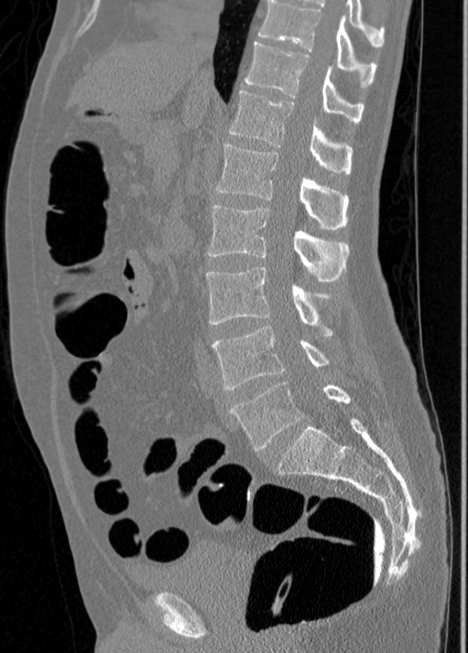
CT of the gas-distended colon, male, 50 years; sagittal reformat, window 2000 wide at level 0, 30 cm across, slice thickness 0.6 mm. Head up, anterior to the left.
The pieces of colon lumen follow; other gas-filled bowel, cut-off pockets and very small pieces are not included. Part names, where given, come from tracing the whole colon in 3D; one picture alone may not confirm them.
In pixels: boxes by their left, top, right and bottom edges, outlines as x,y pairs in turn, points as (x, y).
Patient supine: fluid settles along the posterior wall.
The plane lies in the midline. 5 separate pieces of colon lumen.
| Part | Place | Width | Content |
| --- | --- | --- | --- |
| transverse colon near the hepatic flexure | (l=46, t=142, r=107, b=265) | 3.5 cm | filled with gas |
| transverse colon | (l=56, t=293, r=126, b=357) | 3.1 cm | gas-filled, no fluid |
| sigmoid colon | (l=198, t=464, r=250, b=523) | 1.9 cm | almost all gas |
| rectum near the sigmoid colon | outline (327,498,352,503,379,523,384,546,377,582,363,597,331,615,278,622,252,630,246,618,248,598,256,564,264,554,280,543,298,538,356,545,349,538,324,535,309,527,308,519) (less an island that is not lumen, at outline (289,572,293,573,293,581,290,591,283,604,281,615,279,617,278,616,276,618,273,618,269,608,271,606,273,597,280,582,284,576)) | 4.4 cm | fluid fills about 5%, tagged (1040 HU), up to 9 mm deep, fluid at (l=371, t=519, r=384, b=586) |
| upper rectum or lowest sigmoid colon | (l=253, t=484, r=303, b=533) | 2.8 cm | no fluid |